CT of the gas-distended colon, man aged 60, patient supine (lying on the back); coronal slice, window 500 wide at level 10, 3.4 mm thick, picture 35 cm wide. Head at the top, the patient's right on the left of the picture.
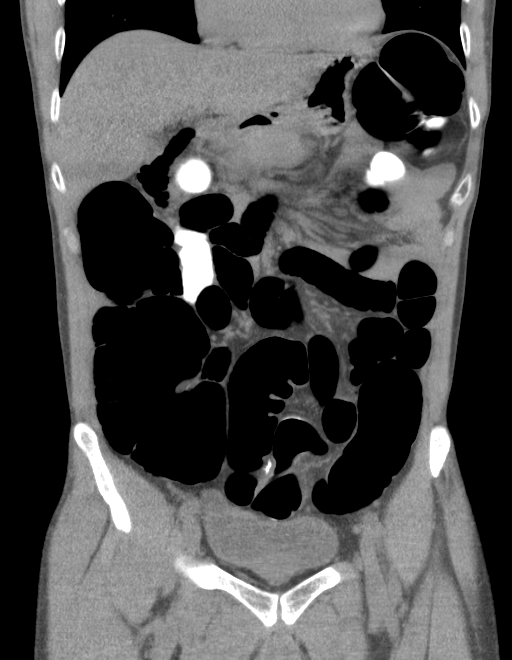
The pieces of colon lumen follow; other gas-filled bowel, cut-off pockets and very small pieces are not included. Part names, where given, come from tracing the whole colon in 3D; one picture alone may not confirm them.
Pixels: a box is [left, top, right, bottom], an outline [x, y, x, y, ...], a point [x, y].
13 separate pieces of colon lumen.
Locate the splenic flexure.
Descending colon running into the splenic flexure, on the patient's left, [354, 66, 411, 136], 2.8 cm wide, gas only; on the patient's left, outline [411, 34, 428, 37, 459, 71, 461, 89, 449, 88, 440, 95, 459, 96, 455, 108, 449, 113, 428, 113, 416, 92, 380, 61, 391, 41], 3.5 cm wide, no fluid.
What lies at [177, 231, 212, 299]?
Transverse colon, 1.9 cm wide, fluid-filled, almost no gas, contrast-tagged, about 1140 HU.
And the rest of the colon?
Transverse colon running into the right colic (hepatic) flexure, on the patient's right, [79, 183, 180, 296], 5.2 cm wide, filled with gas.
Cecum near the ascending colon, on the patient's right, [94, 297, 223, 482], 5.6 cm wide, gas-filled, no fluid.
Transverse colon, on the patient's right, [182, 165, 206, 187], 1.6 cm wide, fluid-filled, almost no gas, tagged (1340 HU).
Sigmoid colon, near the midline, [227, 480, 254, 503], 1.5 cm wide, gas only.
Sigmoid colon, near the midline, outline [269, 338, 302, 346, 306, 377, 300, 383, 286, 377, 284, 382, 290, 392, 285, 397, 274, 391, 266, 394, 267, 400, 282, 404, 278, 411, 265, 412, 267, 418, 274, 419, 269, 448, 259, 456, 257, 465, 242, 468, 230, 458, 232, 377, 246, 353], 3.2 cm wide, filled with gas.
Sigmoid colon, near the midline, outline [287, 476, 292, 477, 298, 491, 299, 496, 296, 506, 291, 506, 287, 510, 287, 514, 281, 517, 271, 515, 264, 509, 255, 506, 255, 502, 263, 490], 2.1 cm wide, filled with gas.
Sigmoid colon, near the midline, outline [286, 420, 303, 422, 311, 429, 315, 438, 324, 448, 321, 452, 317, 451, 314, 446, 303, 448, 290, 455, 285, 462, 286, 465, 278, 469, 279, 462, 275, 455, 277, 433, 280, 426], 2.2 cm wide, filled with gas.
Sigmoid colon near the descending colon, on the patient's left, outline [386, 362, 396, 362, 412, 372, 419, 386, 418, 420, 405, 458, 379, 492, 361, 505, 341, 512, 322, 508, 314, 499, 315, 490, 323, 483, 327, 492, 332, 493, 332, 469, 346, 458, 346, 448, 359, 431, 362, 386, 376, 367], 4.2 cm wide, filled with gas.
Descending colon, on the patient's left, [369, 194, 382, 206], 0.7 cm wide, no fluid.
Transverse colon near the splenic flexure, on the patient's left, [374, 153, 403, 178], 1.6 cm wide, fluid-filled, almost no gas, tagged bright, near 1360 HU.